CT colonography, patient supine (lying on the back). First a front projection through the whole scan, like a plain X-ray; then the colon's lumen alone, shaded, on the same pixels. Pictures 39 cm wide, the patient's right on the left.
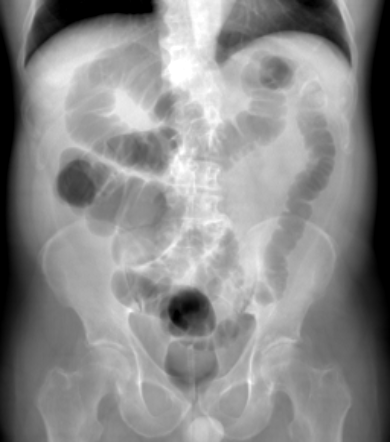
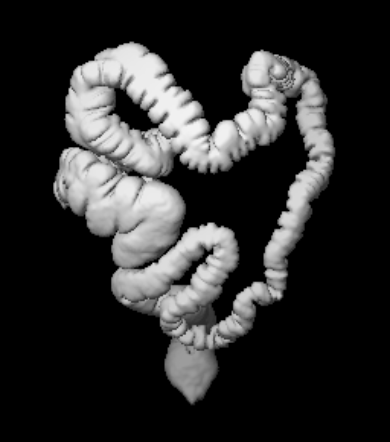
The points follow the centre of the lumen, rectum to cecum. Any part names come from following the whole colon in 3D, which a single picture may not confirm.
Positions are pixels; a box gives two corners and an outline is an SVG path.
Rectum: (x=193, y=397) to (x=176, y=364) to (x=183, y=352) to (x=194, y=337).
Upper rectum or lowest sigmoid colon: (x=194, y=337) to (x=201, y=322) to (x=190, y=311).
Sigmoid colon: (x=190, y=311) to (x=185, y=305) to (x=149, y=298) to (x=123, y=284) to (x=150, y=284) to (x=177, y=262) to (x=206, y=237) to (x=226, y=258) to (x=205, y=290) to (x=173, y=308) to (x=177, y=328) to (x=209, y=341) to (x=230, y=330) to (x=243, y=306) to (x=267, y=296).
Sigmoid-descending junction: (x=267, y=296) to (x=277, y=266) to (x=289, y=234) to (x=296, y=217).
Descending colon: (x=296, y=217) to (x=309, y=185) to (x=325, y=159) to (x=314, y=126) to (x=307, y=89).
Left colic (splenic) flexure: (x=307, y=89) to (x=283, y=72) to (x=276, y=69).
Transverse colon: (x=276, y=69) to (x=256, y=78) to (x=270, y=114) to (x=243, y=135) to (x=211, y=156) to (x=187, y=129) to (x=162, y=97) to (x=136, y=69) to (x=98, y=72) to (x=88, y=105) to (x=104, y=137) to (x=139, y=156) to (x=163, y=157) to (x=144, y=151).
Right colic (hepatic) flexure: (x=144, y=151) to (x=113, y=146) to (x=98, y=167).
Ascending colon: (x=98, y=167) to (x=75, y=186) to (x=72, y=175) to (x=88, y=181).
Cecum-ascending junction: (x=88, y=181) to (x=117, y=204).
Cecum: (x=117, y=204) to (x=152, y=215).
Centerline length 187 cm. Gas 1,610 mL, fluid 140 mL. The lumen is widest in the cecum (4.6 cm). The splenic flexure is 14 cm and the hepatic flexure 7 cm above the top of the iliac crests.